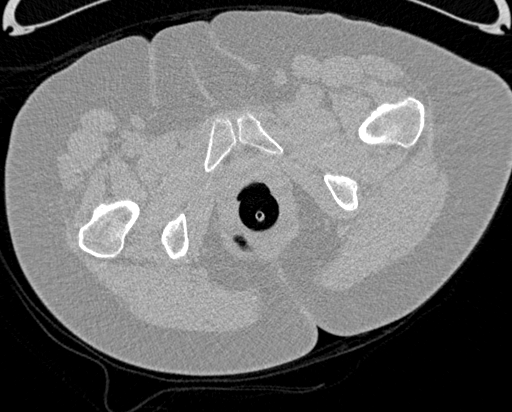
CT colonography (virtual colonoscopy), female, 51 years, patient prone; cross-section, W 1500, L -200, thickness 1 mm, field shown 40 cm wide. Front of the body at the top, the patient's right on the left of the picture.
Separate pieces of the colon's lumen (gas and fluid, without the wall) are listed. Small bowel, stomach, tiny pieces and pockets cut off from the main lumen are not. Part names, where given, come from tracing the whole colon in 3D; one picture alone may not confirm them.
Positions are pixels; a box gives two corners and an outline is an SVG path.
The slice lies about 15 cm below the top of the iliac crests. Colon lumen: one piece.
1. Rectum, near the midline: x1=238 y1=183 x2=277 y2=229; 2.9 cm wide; gas-filled, no fluid.